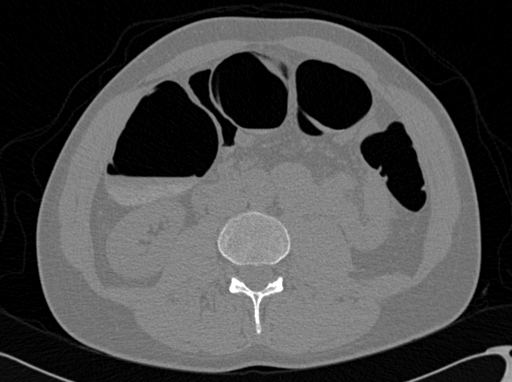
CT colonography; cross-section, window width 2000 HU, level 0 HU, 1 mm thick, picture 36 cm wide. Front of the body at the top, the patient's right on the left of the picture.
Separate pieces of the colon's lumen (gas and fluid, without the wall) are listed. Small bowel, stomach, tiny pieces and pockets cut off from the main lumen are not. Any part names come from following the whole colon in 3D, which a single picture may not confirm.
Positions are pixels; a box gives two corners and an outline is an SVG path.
Patient supine (lying on the back): fluid settles along the posterior wall.
The slice lies about 4 cm above the top of the iliac crests. 4 separate pieces of colon lumen.
Ascending colon, on the patient's right, at x1=107 y1=81 x2=217 y2=204: 6.4 cm wide, fluid fills about 20%, not tagged, about 100 HU, up to 22 mm deep, fluid at x1=107 y1=174 x2=198 y2=204. Transverse colon, near the midline, at x1=212 y1=52 x2=287 y2=133: 4.2 cm wide, under 5% fluid, not tagged, about 80 HU, up to 4 mm deep, fluid at x1=247 y1=128 x2=273 y2=133. Transverse colon, on the patient's left, at x1=296 y1=60 x2=371 y2=134: 4.0 cm wide, filled with gas. Descending colon, on the patient's left, at outline M394 122L403 126L411 141L410 146L415 152L421 173L423 184L420 190L424 192L425 199L417 210L409 209L394 196L387 185V174L380 173L382 165L373 167L361 151L362 142L366 138L386 131Z: 2.7 cm wide, gas only.